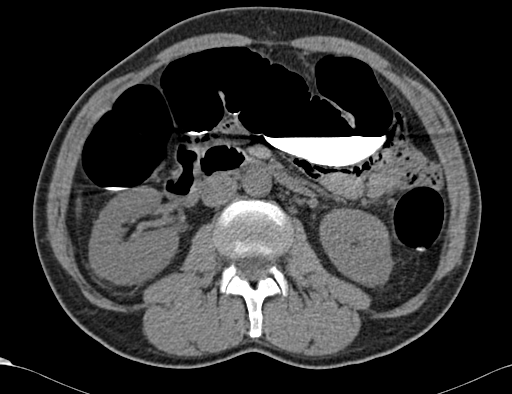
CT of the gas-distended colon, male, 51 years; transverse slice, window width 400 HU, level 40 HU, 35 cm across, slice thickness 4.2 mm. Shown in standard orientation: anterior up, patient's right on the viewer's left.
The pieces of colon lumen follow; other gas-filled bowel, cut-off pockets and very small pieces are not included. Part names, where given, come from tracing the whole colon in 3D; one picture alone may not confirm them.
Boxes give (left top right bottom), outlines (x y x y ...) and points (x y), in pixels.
The fluid lies against the posterior wall of the bowel, so the patient is supine (lying on the back).
Height: about 5 cm above the iliac crests. 4 separate pieces of colon lumen.
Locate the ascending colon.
On the patient's right, (84 125 152 190), 3.9 cm wide, a little fluid, tagged bright, near 310 HU, up to 3 mm deep, fluid at (105 186 125 190); on the patient's right, outline (137 86 153 90 161 100 170 125 165 137 159 138 143 129 136 121 128 119 117 110 117 101 128 90), 2.4 cm wide, gas only.
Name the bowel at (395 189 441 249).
Descending colon, 3.1 cm wide, a little fluid, up to 4 mm deep, fluid at (415 244 423 249).
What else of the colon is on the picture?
Transverse colon, across the midline, outline (232 48 246 49 266 60 270 68 276 65 298 76 309 94 307 101 310 103 315 97 325 101 338 111 339 118 352 132 358 128 358 118 322 93 317 69 327 59 363 63 390 109 382 142 351 163 329 165 310 161 273 145 264 131 248 128 240 118 243 109 229 110 227 95 217 84 214 91 222 109 219 119 205 133 190 134 179 122 165 89 165 72 174 62 191 55), 4.4 cm wide, fluid fills about 15%, tagged (1000 HU), up to 22 mm deep, fluid at (188 129 207 134) and (266 134 383 165).